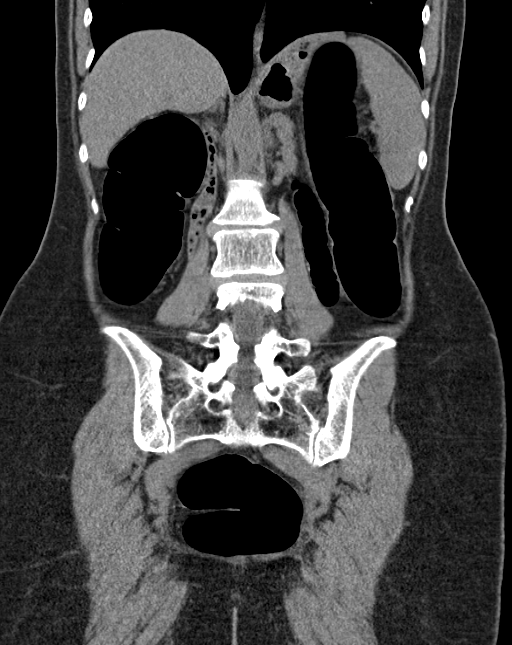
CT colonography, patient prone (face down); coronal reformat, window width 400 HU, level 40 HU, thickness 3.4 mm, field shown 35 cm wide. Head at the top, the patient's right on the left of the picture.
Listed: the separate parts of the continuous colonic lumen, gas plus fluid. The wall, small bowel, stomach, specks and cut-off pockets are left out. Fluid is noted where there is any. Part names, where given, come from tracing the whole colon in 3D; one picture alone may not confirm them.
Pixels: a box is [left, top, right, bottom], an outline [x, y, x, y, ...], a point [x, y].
3 separate pieces of colon lumen.
1. Hepatic flexure running into the ascending colon, on the patient's right: [101, 116, 205, 301]; 5.0 cm wide.
2. Rectum near the sigmoid colon, near the midline: [180, 457, 300, 554]; 4.0 cm wide.
3. Descending colon near the splenic flexure, on the patient's left: outline [332, 44, 347, 50, 353, 68, 352, 87, 346, 98, 352, 111, 353, 131, 336, 138, 354, 138, 363, 143, 363, 152, 369, 153, 382, 174, 393, 218, 394, 230, 389, 241, 395, 252, 398, 294, 394, 307, 385, 313, 362, 308, 345, 288, 330, 231, 331, 212, 321, 197, 312, 168, 307, 87, 317, 55]; 4.4 cm wide.